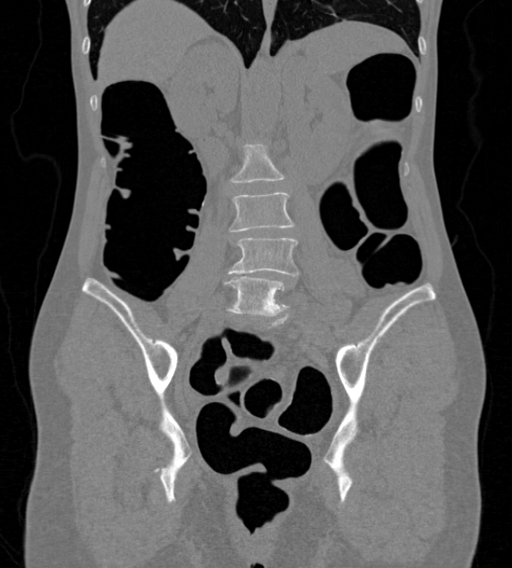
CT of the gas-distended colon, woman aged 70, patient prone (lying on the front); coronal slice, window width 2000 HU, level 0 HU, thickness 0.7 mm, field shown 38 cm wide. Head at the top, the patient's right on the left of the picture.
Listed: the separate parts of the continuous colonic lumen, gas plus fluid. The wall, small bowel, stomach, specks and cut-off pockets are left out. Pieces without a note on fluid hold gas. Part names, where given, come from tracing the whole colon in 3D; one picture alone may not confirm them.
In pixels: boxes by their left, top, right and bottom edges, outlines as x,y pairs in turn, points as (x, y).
The open lumen of the colon shows in 11 places.
Stretch from the hepatic flexure to the upper cecum or lowest ascending colon, on the patient's right, at (l=101, t=81, r=205, b=300): 5.2 cm wide. Hepatic flexure, on the patient's right, at (l=103, t=139, r=118, b=155): 0.8 cm wide. Sigmoid colon, on the patient's right, at outline (217,337,219,337,224,351,225,360,213,372,214,383,219,389,215,393,205,395,191,385,190,373,195,363,202,357,204,344,211,338): 1.8 cm wide. Rectum near the sigmoid colon, across the midline, at outline (210,403,224,405,234,416,228,429,231,437,257,428,302,443,310,454,309,466,303,473,269,481,287,496,287,506,251,533,237,512,238,481,252,473,264,474,267,469,256,461,223,473,208,464,198,443,197,419,202,408): 3.0 cm wide. Sigmoid colon, near the midline, at outline (226,330,250,334,257,337,261,342,268,343,272,347,269,357,255,358,236,355,233,353,227,336,224,333,223,334): 1.7 cm wide. Sigmoid colon, near the midline, at (l=245, t=379, r=280, b=417): 1.9 cm wide. Sigmoid colon, on the patient's left, at (l=279, t=366, r=331, b=433): 3.0 cm wide. Descending colon, on the patient's left, at outline (335,183,344,185,351,200,351,206,357,211,358,219,367,230,352,247,347,249,342,249,334,243,321,218,321,199): 2.6 cm wide. Descending colon running into the splenic flexure, on the patient's left, at (l=347, t=54, r=415, b=120): 4.6 cm wide. Transverse colon, on the patient's left, at (l=355, t=142, r=406, b=227): 3.2 cm wide. Descending colon, on the patient's left, at (l=357, t=233, r=421, b=287): 3.1 cm wide.